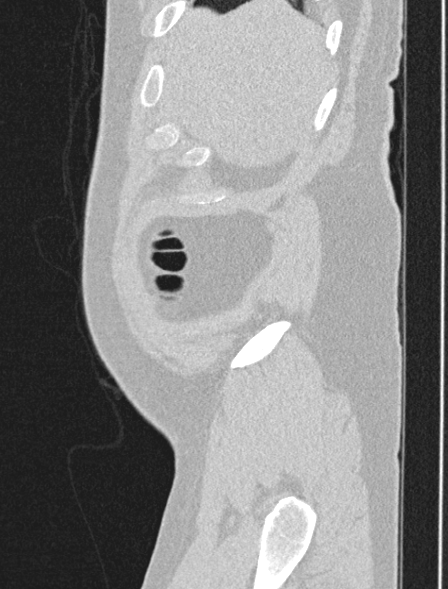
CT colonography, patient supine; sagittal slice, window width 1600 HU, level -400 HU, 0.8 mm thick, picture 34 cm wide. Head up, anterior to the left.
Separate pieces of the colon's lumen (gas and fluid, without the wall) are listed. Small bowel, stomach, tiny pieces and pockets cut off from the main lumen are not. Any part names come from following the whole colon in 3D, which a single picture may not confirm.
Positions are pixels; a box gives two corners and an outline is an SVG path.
The plane lies 14 cm right of the midline. The open lumen of the colon shows in 3 places.
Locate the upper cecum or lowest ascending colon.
x1=153 y1=252 x2=185 y2=270, 1.4 cm wide, no fluid; x1=155 y1=238 x2=182 y2=249, 0.9 cm wide, filled with gas.
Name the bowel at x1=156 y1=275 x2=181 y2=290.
Cecum, 1.2 cm wide, filled with gas.